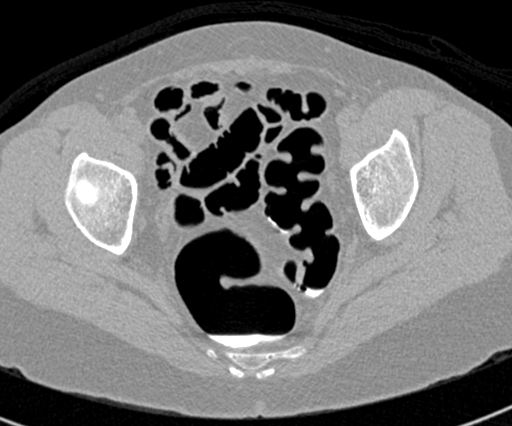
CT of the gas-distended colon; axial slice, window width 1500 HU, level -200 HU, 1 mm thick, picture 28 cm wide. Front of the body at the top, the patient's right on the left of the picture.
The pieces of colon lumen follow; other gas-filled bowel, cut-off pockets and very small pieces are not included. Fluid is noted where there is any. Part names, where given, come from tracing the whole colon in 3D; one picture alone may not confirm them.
Pixels: a box is [left, top, right, bottom], an outline [x, y, x, y, ...], a point [x, y].
Patient supine: fluid settles along the back wall.
Height: about 10 cm below the top of the iliac crests. 2 separate pieces of colon lumen.
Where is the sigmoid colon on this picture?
Near the midline, outline [301, 128, 320, 137, 309, 153, 322, 158, 323, 168, 297, 172, 299, 182, 318, 183, 299, 208, 306, 212, 323, 204, 331, 218, 324, 234, 338, 243, 334, 270, 316, 296, 301, 288, 304, 261, 314, 261, 313, 251, 290, 242, 301, 225, 281, 227, 265, 212, 270, 192, 287, 192, 267, 182, 266, 169, 272, 161, 292, 162, 292, 154, 278, 146], 1.6 cm wide, under 5% fluid, tagged (750 HU), up to 6 mm deep, fluid at [305, 286, 324, 296].
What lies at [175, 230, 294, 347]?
Rectum near the sigmoid colon, 3.2 cm wide, 10% of it is fluid, contrast-tagged, about 960 HU, up to 9 mm deep, fluid at [208, 331, 285, 347].